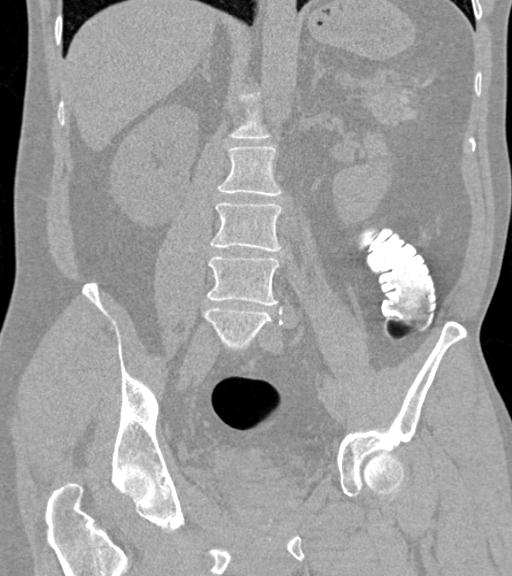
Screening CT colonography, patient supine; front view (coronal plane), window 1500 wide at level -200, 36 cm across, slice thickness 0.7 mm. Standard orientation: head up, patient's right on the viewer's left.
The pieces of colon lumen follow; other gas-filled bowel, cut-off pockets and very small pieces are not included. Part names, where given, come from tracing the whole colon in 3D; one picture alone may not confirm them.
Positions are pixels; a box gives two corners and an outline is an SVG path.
Colon lumen: 2 pieces.
| Part | Side | Place | Width | Content |
| --- | --- | --- | --- | --- |
| sigmoid colon | near the midline | x1=212 y1=377 x2=277 y2=429 | 3.4 cm | filled with gas |
| descending colon near the sigmoid colon | on the patient's left | outline M384 229L391 230L420 256L434 298L427 326L398 337L389 334L387 317L382 311L384 300L389 299L387 293L394 290L384 291L380 277L391 270H373L368 262L372 253L370 247L362 243L365 231L377 233Z | 3.1 cm | filled with fluid, tagged (750 HU) |